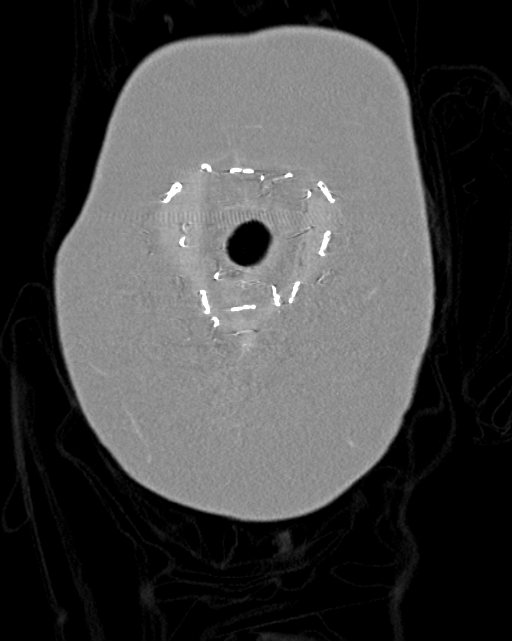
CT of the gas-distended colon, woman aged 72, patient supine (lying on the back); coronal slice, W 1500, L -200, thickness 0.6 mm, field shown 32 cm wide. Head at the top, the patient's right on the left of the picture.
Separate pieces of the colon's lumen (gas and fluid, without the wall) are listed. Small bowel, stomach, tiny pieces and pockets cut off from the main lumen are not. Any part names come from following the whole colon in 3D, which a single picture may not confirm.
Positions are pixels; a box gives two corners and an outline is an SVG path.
One piece of colon lumen.
1. Colonic loop, near the midline: x1=228 y1=221 x2=269 y2=265; 2.2 cm wide; filled with gas.